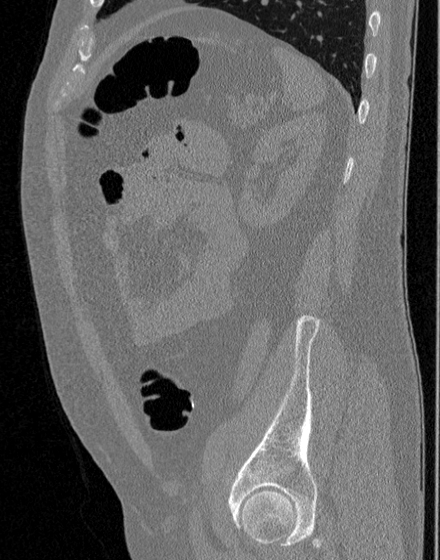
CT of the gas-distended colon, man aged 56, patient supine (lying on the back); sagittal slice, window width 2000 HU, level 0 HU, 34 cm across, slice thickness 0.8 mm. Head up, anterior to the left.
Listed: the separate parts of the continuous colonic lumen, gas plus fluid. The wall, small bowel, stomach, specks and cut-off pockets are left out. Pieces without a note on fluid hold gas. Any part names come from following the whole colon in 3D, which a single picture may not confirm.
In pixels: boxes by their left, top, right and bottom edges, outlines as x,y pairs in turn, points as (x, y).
The plane lies 8 cm left of the midline. Colon lumen: 4 pieces.
Transverse colon at (l=79, t=124, r=96, b=135): 0.7 cm wide. Transverse colon at (l=83, t=110, r=100, b=123): 0.9 cm wide. Splenic flexure running into the transverse colon at outline (159,37,166,42,173,37,186,39,197,51,198,65,186,89,173,95,175,81,169,79,164,95,155,97,147,84,143,88,146,95,126,109,108,113,100,109,94,98,100,82,109,75,116,76,115,64,133,47,146,41,152,43): 3.4 cm wide. Junction of the sigmoid and descending colon at outline (149,371,155,372,160,379,169,380,179,390,189,393,187,398,191,409,190,411,186,409,181,411,181,416,186,417,182,426,170,430,152,426,150,415,144,411,144,404,161,395,156,392,142,394,143,387,148,387,159,379,156,377,143,381,142,376): 2.5 cm wide.